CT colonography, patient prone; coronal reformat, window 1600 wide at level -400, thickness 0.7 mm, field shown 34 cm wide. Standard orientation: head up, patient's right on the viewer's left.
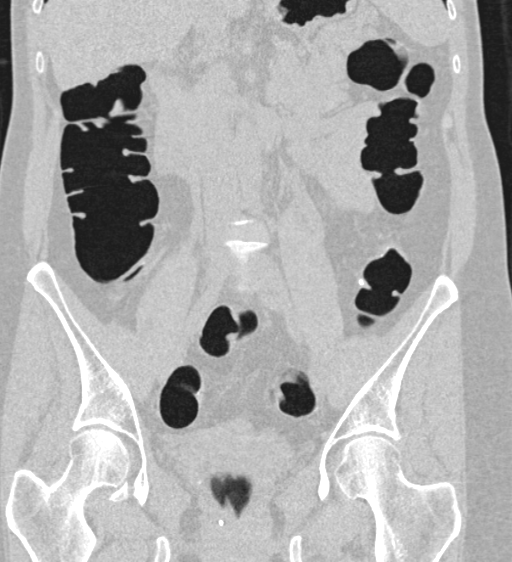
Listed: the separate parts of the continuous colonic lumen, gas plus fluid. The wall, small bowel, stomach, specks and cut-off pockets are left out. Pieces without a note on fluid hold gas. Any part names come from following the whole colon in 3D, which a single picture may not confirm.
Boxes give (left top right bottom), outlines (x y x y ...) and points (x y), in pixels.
10 separate pieces of colon lumen.
1. Hepatic flexure running into the ascending colon, on the patient's right: (61 66 157 280); 4.3 cm wide.
2. Sigmoid colon, on the patient's right: (161 366 199 427); 2.3 cm wide.
3. Sigmoid colon, near the midline: outline (220 307 228 309 231 318 237 326 237 330 226 333 224 336 227 344 226 351 223 354 215 355 206 351 201 344 201 338 210 315 214 310); 1.6 cm wide.
4. Rectum, near the midline: (221 480 247 501); 0.7 cm wide.
5. Sigmoid colon, near the midline: (240 313 256 332); 0.9 cm wide.
6. Sigmoid colon, near the midline: (280 378 314 415); 1.8 cm wide.
7. Left colic (splenic) flexure, on the patient's left: (347 40 403 89); 2.8 cm wide.
8. Sigmoid-descending junction, on the patient's left: outline (390 249 409 265 410 274 407 285 401 292 396 289 390 292 397 301 386 312 375 314 360 309 356 304 359 292 362 288 372 290 364 271 374 260 383 258); 2.3 cm wide.
9. Transverse colon near the left colic (splenic) flexure, on the patient's left: (361 99 421 213); 2.8 cm wide.
10. Left colic (splenic) flexure, on the patient's left: (406 63 433 96); 1.6 cm wide.